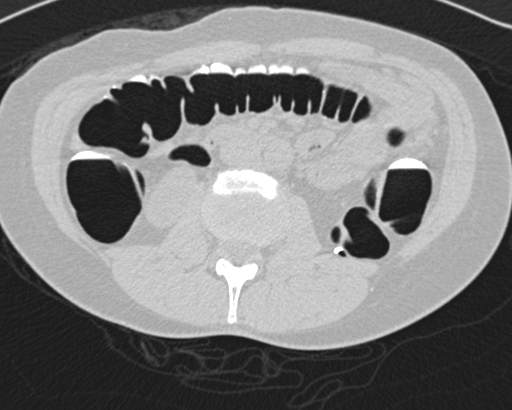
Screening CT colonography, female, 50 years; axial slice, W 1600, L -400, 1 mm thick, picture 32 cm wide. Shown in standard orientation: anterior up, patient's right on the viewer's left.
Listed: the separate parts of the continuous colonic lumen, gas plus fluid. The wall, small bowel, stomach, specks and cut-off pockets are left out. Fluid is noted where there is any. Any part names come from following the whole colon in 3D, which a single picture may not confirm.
In pixels: boxes by their left, top, right and bottom edges, outlines as x,y pairs in turn, points as (x, y).
Position: prone, as the fluid layers on the anterior side.
Height: about 7 cm above the iliac crests. The open lumen of the colon shows in 7 places.
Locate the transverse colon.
Across the midline, outline (216,63,232,70,303,68,322,85,318,108,311,112,309,98,305,113,297,113,293,98,285,110,281,95,273,94,269,107,250,110,247,93,243,111,236,104,233,113,224,113,216,101,210,119,200,124,187,120,182,96,171,136,159,140,149,123,141,124,139,143,147,149,140,156,80,136,84,116,104,100,117,103,111,90,121,90,129,79,143,76,149,87,156,80,165,90,165,78,175,77,193,93,195,72), 2.8 cm wide, about 10% fluid, contrast-tagged, about 460 HU, up to 9 mm deep, fluid at (l=195, t=63, r=309, b=77) and (l=129, t=76, r=148, b=85); on the patient's left, outline (331,86,342,89,343,91,347,90,355,93,356,95,349,115,345,120,340,121,339,119,341,109,340,103,336,107,332,117,322,112,329,88), 1.0 cm wide; on the patient's left, (l=353, t=97, r=369, b=121), 0.8 cm wide; on the patient's left, (l=379, t=159, r=430, b=233), 2.8 cm wide, fluid fills about 10%, tagged bright, near 1590 HU, up to 8 mm deep, fluid at (l=390, t=159, r=424, b=170); on the patient's left, (l=389, t=131, r=401, b=144), 0.7 cm wide.
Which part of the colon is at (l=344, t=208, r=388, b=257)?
Descending colon, 2.0 cm wide.
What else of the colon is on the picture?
Ascending colon, on the patient's right, (l=67, t=151, r=140, b=242), 3.9 cm wide, fluid fills about 5%, tagged bright, near 760 HU, up to 7 mm deep, fluid at (l=71, t=151, r=109, b=161).